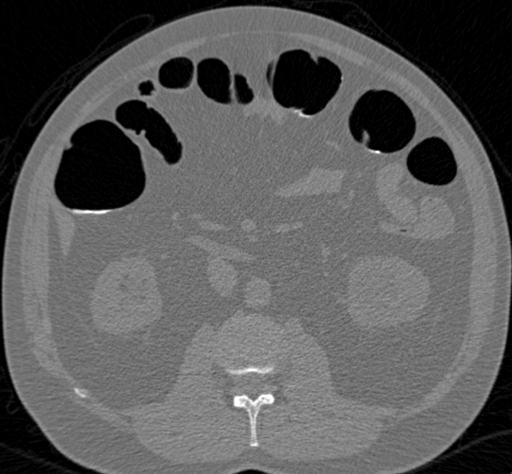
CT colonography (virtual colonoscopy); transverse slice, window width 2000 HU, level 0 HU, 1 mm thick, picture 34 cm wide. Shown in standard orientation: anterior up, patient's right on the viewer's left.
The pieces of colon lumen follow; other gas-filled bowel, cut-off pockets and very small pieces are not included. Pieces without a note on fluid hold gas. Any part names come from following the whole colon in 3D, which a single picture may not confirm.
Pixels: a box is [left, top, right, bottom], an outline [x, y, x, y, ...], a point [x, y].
The fluid lies against the back wall of the bowel, so the patient is supine.
The slice lies about 7 cm above the top of the iliac crests. Colon lumen: 4 pieces.
1. Colon, on the patient's right: [55, 120, 144, 213]; 5.1 cm wide; under 5% fluid, tagged bright, near 680 HU, up to 4 mm deep, fluid at [68, 208, 110, 213].
2. Colon, on the patient's left: [273, 50, 340, 117]; 3.3 cm wide.
3. Colon, on the patient's left: [350, 91, 414, 151]; 3.1 cm wide.
4. Colon, on the patient's left: [407, 137, 456, 184]; 2.8 cm wide.